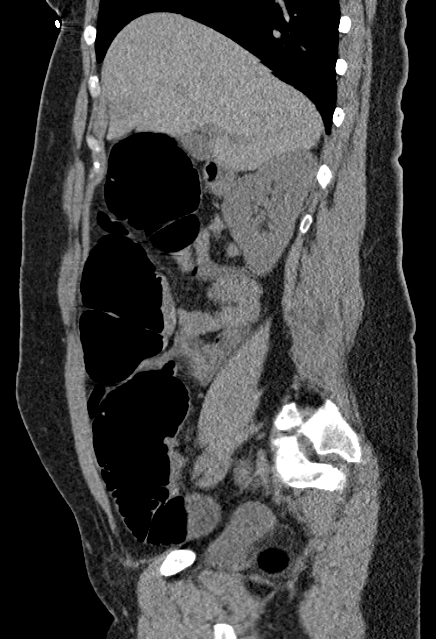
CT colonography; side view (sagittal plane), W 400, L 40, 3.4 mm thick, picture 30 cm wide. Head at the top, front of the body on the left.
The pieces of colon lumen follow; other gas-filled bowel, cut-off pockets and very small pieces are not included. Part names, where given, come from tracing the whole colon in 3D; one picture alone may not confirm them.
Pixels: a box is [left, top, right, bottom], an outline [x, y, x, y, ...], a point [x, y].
The fluid lies against the posterior wall of the bowel, so the patient is supine (face up).
The plane lies 5 cm right of the midline. Colon lumen: 5 pieces.
1. Transverse colon: [81, 243, 176, 383]; 4.2 cm wide; 10% of it is fluid, untagged (40 HU), fluid at outline [154, 274, 161, 274, 167, 278, 172, 298, 171, 303, 176, 314, 167, 344, 161, 352, 159, 352, 162, 346, 160, 336, 156, 333, 150, 332, 153, 329, 159, 332, 162, 328, 162, 317, 158, 309, 161, 303, 161, 289, 159, 285, 160, 278, 158, 277, 155, 281, 154, 276, 152, 275].
2. Ascending colon near the cecum: outline [144, 372, 176, 379, 183, 385, 187, 398, 175, 430, 160, 440, 165, 452, 170, 450, 180, 465, 175, 470, 175, 479, 169, 481, 166, 477, 166, 483, 154, 485, 155, 490, 165, 490, 167, 495, 147, 498, 156, 504, 141, 513, 149, 514, 149, 522, 144, 537, 139, 539, 135, 528, 126, 522, 132, 516, 121, 510, 115, 495, 119, 489, 110, 489, 105, 480, 103, 471, 111, 474, 112, 470, 106, 468, 107, 461, 101, 465, 99, 462, 94, 436, 98, 438, 100, 433, 93, 428, 99, 416, 106, 417, 108, 410, 102, 406, 111, 393]; 4.4 cm wide; a little fluid, not tagged, about 40 HU, up to 11 mm deep, fluid at [165, 452, 180, 480].
3. Hepatic flexure running into the ascending colon: [105, 134, 198, 226]; 4.9 cm wide; no fluid.
4. Cecum: [149, 495, 224, 543]; 2.8 cm wide; fluid fills about 55%, not tagged, about 20 HU, up to 31 mm deep, fluid at [180, 495, 224, 537].
5. Ascending colon: outline [190, 216, 196, 225, 196, 229, 193, 238, 185, 245, 175, 249, 166, 248, 157, 245, 153, 240, 152, 237, 162, 229, 172, 225, 173, 223, 185, 220]; 1.7 cm wide; no fluid.